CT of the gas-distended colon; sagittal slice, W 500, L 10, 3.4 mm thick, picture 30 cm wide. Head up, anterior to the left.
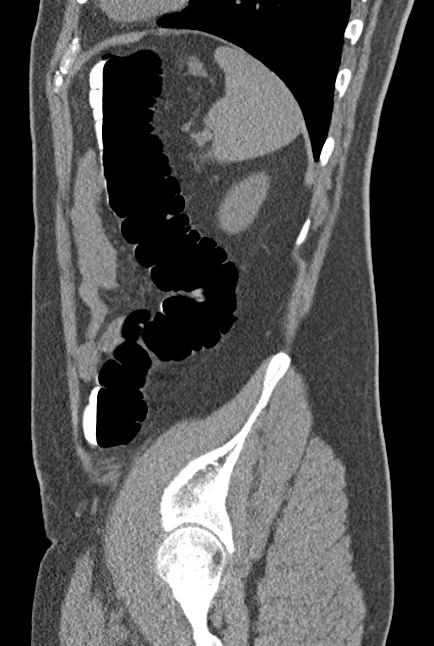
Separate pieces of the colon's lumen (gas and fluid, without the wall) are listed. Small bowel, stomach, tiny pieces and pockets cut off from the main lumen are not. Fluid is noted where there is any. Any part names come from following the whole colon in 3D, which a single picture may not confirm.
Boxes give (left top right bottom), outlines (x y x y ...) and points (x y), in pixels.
Position: prone (face down), as the fluid layers on the anterior side.
The plane lies 9 cm left of the midline. Colon lumen: 2 pieces.
1. Sigmoid-descending junction: (84 345 147 445); 3.2 cm wide; fluid fills about 15%, contrast-tagged, about 560 HU, up to 12 mm deep, fluid at (84 387 100 445).
2. Descending colon near the left colic (splenic) flexure: outline (140 53 158 62 158 93 148 94 153 101 143 106 150 114 144 119 147 134 165 159 157 166 168 167 162 178 175 180 178 192 172 196 182 199 181 210 166 212 164 219 185 215 183 234 195 232 195 246 203 239 214 242 212 248 224 253 220 265 230 263 235 270 229 326 216 329 213 344 201 343 180 357 159 355 146 342 145 329 158 315 168 316 169 298 205 303 208 288 161 288 152 275 158 263 139 260 141 242 129 240 122 227 131 215 120 216 110 203 101 153 106 149 100 148 90 102 90 75 97 64); 3.8 cm wide; about 5% fluid, tagged (590 HU), up to 11 mm deep, fluid at (90 63 105 148).